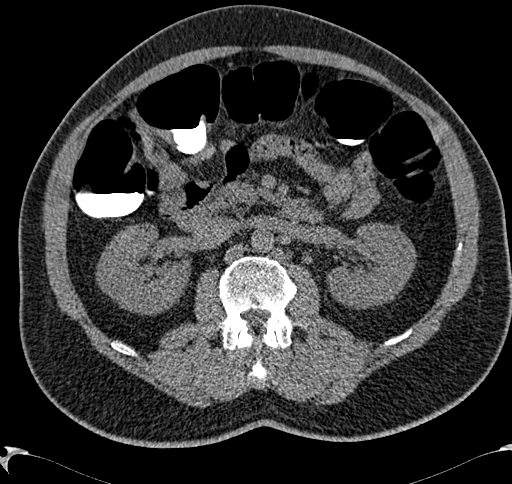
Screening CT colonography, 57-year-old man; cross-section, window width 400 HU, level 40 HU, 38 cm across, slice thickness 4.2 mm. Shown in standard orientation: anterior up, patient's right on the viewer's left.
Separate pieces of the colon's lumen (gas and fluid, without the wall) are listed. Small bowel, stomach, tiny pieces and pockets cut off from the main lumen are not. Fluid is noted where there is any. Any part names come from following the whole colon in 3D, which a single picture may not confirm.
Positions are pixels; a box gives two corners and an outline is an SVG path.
The fluid lies against the posterior wall of the bowel, so the patient is supine.
The slice lies about 7 cm above the iliac crests. Colon lumen: 8 pieces.
1. Colonic loop, on the patient's right: outline M105 121L114 122L130 146L129 156L119 173V186L136 166L142 170L144 178L142 197L133 210L120 215L97 216L93 215L92 183L84 177L75 186L74 180L93 131Z; 3.2 cm wide; fluid fills about 25%, tagged bright, near 980 HU, up to 20 mm deep, fluid at x1=93 y1=190 x2=142 y2=216.
2. Colonic loop, on the patient's right: outline M194 66L208 67L216 74L218 99L212 120L208 119L206 110L198 115L196 150L187 152L181 149L170 130L151 123L142 115L138 102L150 87Z; 3.8 cm wide; about 15% fluid, contrast-tagged, about 1040 HU, up to 21 mm deep, fluid at x1=166 y1=125 x2=199 y2=152.
3. Colonic loop, near the midline: x1=223 y1=63 x2=298 y2=120; 3.2 cm wide.
4. Colonic loop, on the patient's left: x1=316 y1=84 x2=332 y2=111; 0.6 cm wide.
5. Colonic loop, on the patient's left: x1=330 y1=81 x2=380 y2=138; 3.5 cm wide; gas-filled; some tagged residue lies along the wall.
6. Colonic loop, on the patient's left: outline M404 113L415 114L421 120L420 125L428 132L431 140L410 153L392 156L389 160L394 165L409 170L390 176L378 164L371 150V143L375 137L382 143L384 141L383 130L395 117Z; 2.8 cm wide.
7. Colonic loop, on the patient's left: x1=383 y1=92 x2=389 y2=114; 0.4 cm wide.
8. Colonic loop, on the patient's left: outline M418 176H424L429 179L431 185L429 192L421 198L413 197L406 194L401 188L400 183L396 182L399 180H402L403 182L408 181Z; 1.6 cm wide.